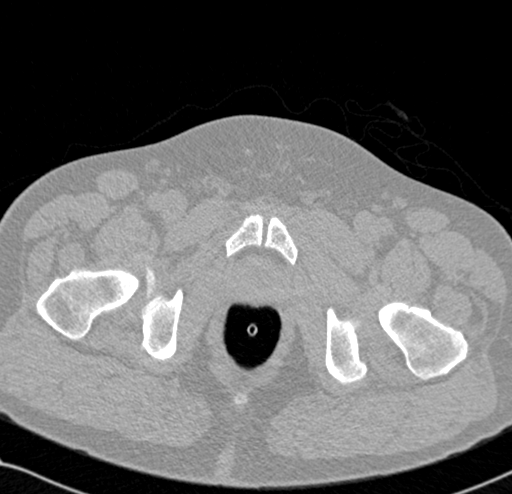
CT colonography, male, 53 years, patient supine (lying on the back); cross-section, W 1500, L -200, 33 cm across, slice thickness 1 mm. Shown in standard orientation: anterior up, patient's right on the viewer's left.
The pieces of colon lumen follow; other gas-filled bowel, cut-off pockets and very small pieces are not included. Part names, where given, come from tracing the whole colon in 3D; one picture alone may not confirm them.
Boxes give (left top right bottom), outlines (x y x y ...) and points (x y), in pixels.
The slice lies about 16 cm below the iliac crests. One piece of colon lumen.
1. Rectum, near the midline: (225 306 280 366); 3.3 cm wide; filled with gas.